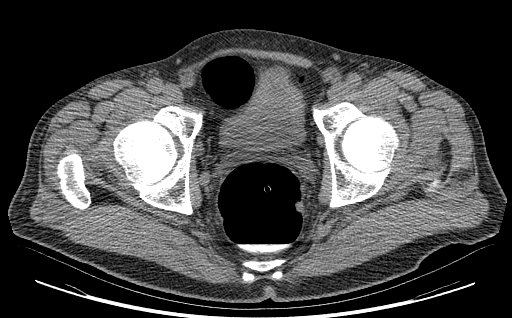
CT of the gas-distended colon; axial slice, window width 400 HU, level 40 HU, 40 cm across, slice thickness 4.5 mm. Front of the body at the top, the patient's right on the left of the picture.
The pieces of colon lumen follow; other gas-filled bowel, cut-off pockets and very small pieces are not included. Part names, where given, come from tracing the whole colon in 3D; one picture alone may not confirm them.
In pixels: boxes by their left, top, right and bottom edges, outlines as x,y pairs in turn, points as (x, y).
Position: supine, as the fluid layers on the back side.
The slice lies about 14 cm below the iliac crests. The open lumen of the colon shows in 2 places.
1. Cecum, on the patient's right: (l=204, t=58, r=252, b=105); 3.5 cm wide; gas-filled, no fluid.
2. Rectum, near the midline: (l=219, t=164, r=300, b=251); 5.6 cm wide; 10% of it is fluid, tagged bright, near 280 HU, up to 8 mm deep, fluid at (l=236, t=242, r=290, b=251).